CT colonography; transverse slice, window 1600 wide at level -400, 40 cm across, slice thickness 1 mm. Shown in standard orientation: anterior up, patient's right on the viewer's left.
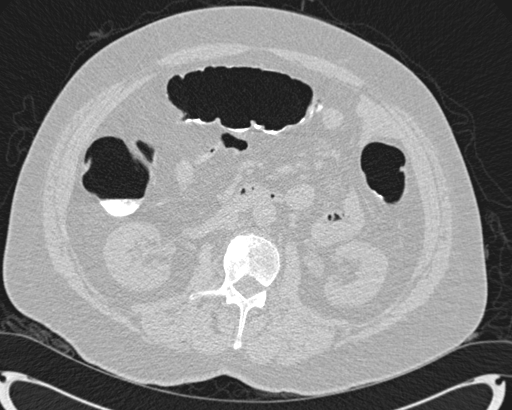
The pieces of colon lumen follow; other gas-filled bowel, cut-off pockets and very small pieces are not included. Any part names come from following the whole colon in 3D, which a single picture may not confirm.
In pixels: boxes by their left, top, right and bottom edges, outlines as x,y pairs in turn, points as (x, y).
The fluid lies against the back wall of the bowel, so the patient is supine (face up).
The slice lies about 6 cm above the iliac crests. 4 separate pieces of colon lumen.
1. Ascending colon, on the patient's right: (l=83, t=137, r=148, b=217); 3.9 cm wide; 15% of it is fluid, tagged (850 HU), up to 16 mm deep, fluid at (l=101, t=198, r=140, b=217).
2. Ascending colon, on the patient's right: (l=137, t=141, r=152, b=159); 0.6 cm wide; gas-filled, no fluid.
3. Transverse colon, across the midline: (l=168, t=67, r=311, b=134); 4.8 cm wide; a little fluid, contrast-tagged, about 480 HU, fluid at (l=189, t=118, r=204, b=123) and (l=249, t=120, r=280, b=134).
4. Descending colon, on the patient's left: (l=361, t=143, r=404, b=202); 2.9 cm wide; gas only.